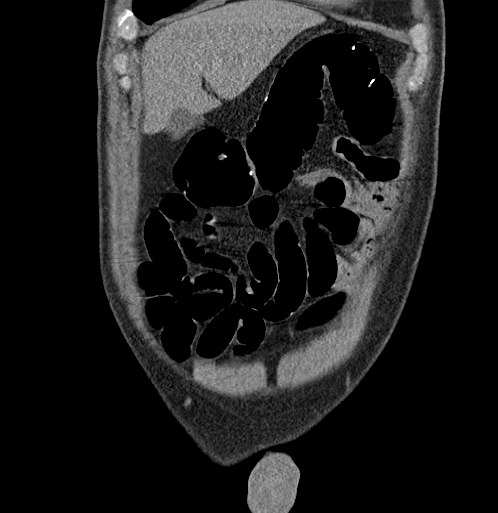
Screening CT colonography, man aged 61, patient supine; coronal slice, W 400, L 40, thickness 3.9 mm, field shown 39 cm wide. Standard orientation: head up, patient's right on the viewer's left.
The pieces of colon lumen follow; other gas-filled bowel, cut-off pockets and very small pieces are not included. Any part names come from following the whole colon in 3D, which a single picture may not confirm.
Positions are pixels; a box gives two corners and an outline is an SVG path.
The open lumen of the colon shows in 5 places.
Cecum, on the patient's right, at outline M146 263L151 264L154 268L158 270L159 275L161 277L159 283L164 284L166 288L164 292L151 293L149 291L150 288L147 287L144 281L142 282V268L143 265Z: 1.4 cm wide, gas only. Cecum, on the patient's right, at x1=150 y1=297 x2=171 y2=324: 1.5 cm wide, no fluid. Transverse colon, on the patient's right, at x1=174 y1=130 x2=252 y2=206: 3.3 cm wide, gas-filled; some tagged residue lies along the wall. Transverse colon, on the patient's left, at outline M328 36L349 37L354 40L348 47L351 51L359 44L375 58L376 64L365 69L378 72L365 87L370 89L380 76L389 85L391 94L384 102L393 100V104L386 131L372 141L353 133L344 115L347 109L341 108L336 99L331 70L322 62L321 84L315 97L321 104L322 118L312 122L316 126L313 140L307 148L300 147L299 163L287 169L291 172L289 179L272 189L259 178L248 150V138L259 128L265 104L287 62L307 45Z: 4.1 cm wide, filled with gas. Sigmoid colon, on the patient's left, at x1=311 y1=301 x2=333 y2=317: 0.8 cm wide, gas only.